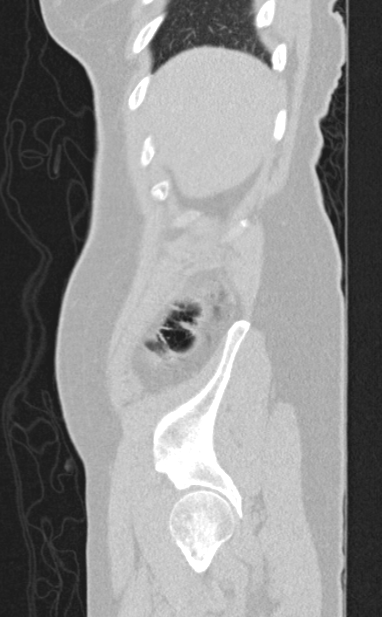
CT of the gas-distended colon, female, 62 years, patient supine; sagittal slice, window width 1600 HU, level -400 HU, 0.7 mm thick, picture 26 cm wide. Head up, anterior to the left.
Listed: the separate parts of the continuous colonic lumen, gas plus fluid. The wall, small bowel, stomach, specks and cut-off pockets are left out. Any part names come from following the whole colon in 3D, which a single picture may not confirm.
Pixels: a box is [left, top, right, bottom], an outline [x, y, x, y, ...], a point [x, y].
The plane lies 11 cm right of the midline. Colon lumen: 2 pieces.
1. Ascending colon near the cecum: [161, 330, 191, 349]; 1.2 cm wide; gas-filled, no fluid.
2. Ascending colon: [173, 311, 193, 321]; 0.4 cm wide; no fluid.